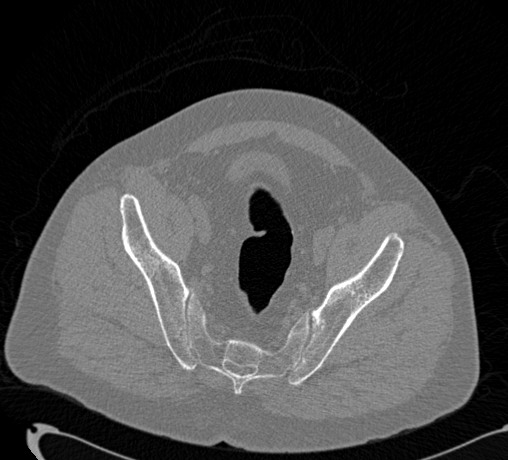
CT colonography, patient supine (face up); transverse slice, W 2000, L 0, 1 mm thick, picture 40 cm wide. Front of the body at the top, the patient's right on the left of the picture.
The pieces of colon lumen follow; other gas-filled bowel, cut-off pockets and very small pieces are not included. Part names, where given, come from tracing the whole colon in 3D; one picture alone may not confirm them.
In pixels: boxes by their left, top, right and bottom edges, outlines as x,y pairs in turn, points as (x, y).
The slice lies about 9 cm below the top of the iliac crests. The open lumen of the colon shows in one place.
1. Rectum near the sigmoid colon, near the midline: outline (258,190,267,192,278,205,292,239,283,279,267,304,257,312,240,286,239,263,244,241,267,232,266,229,255,230,250,219,250,200); 3.7 cm wide; gas-filled, no fluid.